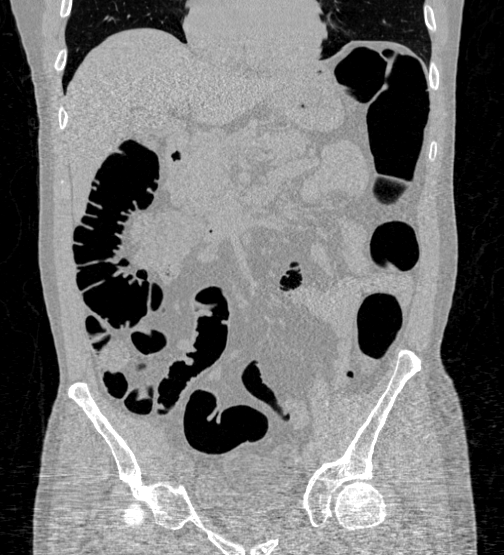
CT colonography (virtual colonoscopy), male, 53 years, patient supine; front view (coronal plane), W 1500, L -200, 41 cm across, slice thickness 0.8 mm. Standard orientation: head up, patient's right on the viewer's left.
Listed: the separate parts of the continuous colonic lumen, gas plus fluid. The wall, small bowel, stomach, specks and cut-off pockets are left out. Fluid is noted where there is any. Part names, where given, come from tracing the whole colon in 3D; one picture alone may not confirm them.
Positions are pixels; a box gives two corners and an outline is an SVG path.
The open lumen of the colon shows in 11 places.
1. Colon, on the patient's right: outline M128 140L153 152L157 158L158 177L152 180L156 187L145 189L152 199L141 209L133 199L134 210L128 208V213L123 210L119 213L126 218L116 220L122 229L113 233L120 243L111 250V257L77 263L73 245L84 244L74 240V231L78 226L94 229L82 221L84 217H98L86 213L88 204L103 209L89 199L92 189L97 190L92 183L100 184L95 177L109 156L126 154L120 146Z; 3.9 cm wide.
2. Colon, on the patient's right: outline M122 259H125L128 263L126 265L115 264L116 269L111 276L114 278L121 274L125 279L131 275L127 283L131 285L136 280L140 287L145 280L137 276V272L138 270H143L146 272L145 280L148 283V289L145 314L131 326V322L127 319L116 328L108 321V317H102L84 300L85 292L102 284L105 280L103 278L80 289L77 283V273L81 270L78 267L99 262L117 264Z; 3.3 cm wide.
3. Colon, on the patient's right: x1=127 y1=208 x2=203 y2=271; 4.4 cm wide; filled with fluid, not tagged, about 50 HU.
4. Colon, on the patient's right: x1=151 y1=284 x2=162 y2=309; 0.8 cm wide.
5. Colon, on the patient's right: outline M197 390L210 393L215 399V406L205 417L207 421L217 414L215 422L219 424L225 410L246 406L266 418L264 434L221 453H207L194 448L185 434L184 416L190 397Z; 2.9 cm wide.
6. Colon, near the midline: outline M233 456H253L256 461L252 467L254 471L250 474L256 478L272 479L275 469L285 466H295L299 472L294 473L295 480L284 490L279 489L277 493L272 495L260 493L257 490H246L244 487H238L232 481L229 477L230 473L225 467V461Z; 1.9 cm wide; part gas, part fluid.
7. Colon, on the patient's left: x1=335 y1=47 x2=386 y2=101; 3.5 cm wide.
8. Colon, on the patient's left: x1=357 y1=294 x2=401 y2=358; 3.6 cm wide.
9. Colon, on the patient's left: x1=367 y1=55 x2=428 y2=179; 4.7 cm wide.
10. Colon, on the patient's left: x1=370 y1=221 x2=418 y2=270; 3.3 cm wide.
11. Colon, on the patient's left: outline M380 179L392 181L404 180L408 182L406 183L407 185L404 188L398 191L399 192L397 195L395 193L391 197L388 196L386 198L388 200L384 199V196L380 197V195L375 191V183L377 180Z; 1.4 cm wide; a trace of fluid.